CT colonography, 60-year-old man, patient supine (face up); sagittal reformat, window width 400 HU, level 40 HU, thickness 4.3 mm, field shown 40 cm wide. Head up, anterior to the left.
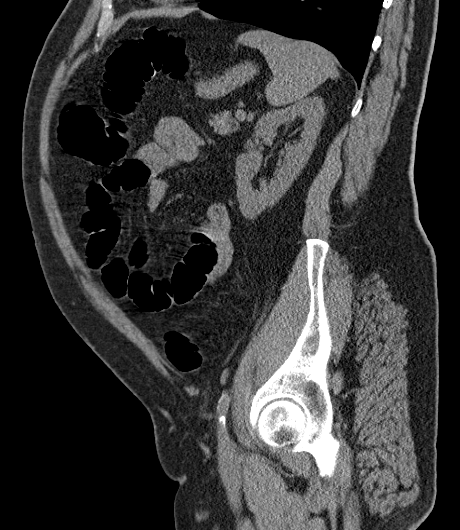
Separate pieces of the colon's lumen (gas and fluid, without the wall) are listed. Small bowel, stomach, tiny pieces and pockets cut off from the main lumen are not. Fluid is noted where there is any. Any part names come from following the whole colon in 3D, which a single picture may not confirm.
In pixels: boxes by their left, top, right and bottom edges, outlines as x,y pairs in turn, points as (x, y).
The plane lies 7 cm left of the midline. The open lumen of the colon shows in 4 places.
Transverse colon at outline (79,106,86,106,100,119,101,132,107,140,113,139,110,128,124,143,123,153,117,157,113,155,108,164,95,163,93,158,74,154,67,142,64,146,60,141,59,129,62,116): 3.4 cm wide. Left colic (splenic) flexure running into the transverse colon at outline (147,30,180,41,183,62,165,72,165,60,160,62,158,70,154,61,150,60,148,64,152,74,147,80,143,77,140,80,142,85,136,85,142,89,138,99,132,101,129,110,116,111,110,108,103,94,103,89,114,92,105,86,110,82,104,75,113,73,107,69,107,62,125,43,134,41,138,46,140,40,144,43): 3.2 cm wide. Sigmoid colon at outline (170,333,178,334,185,342,194,346,191,346,189,348,190,351,194,355,198,354,200,358,198,357,195,360,195,364,193,367,182,370,172,361,172,352,170,349,166,349,166,345,173,340,172,338,167,337,167,335): 1.8 cm wide. Descending colon running into the left colic (splenic) flexure at (l=172, t=65, r=182, b=76): 0.6 cm wide.